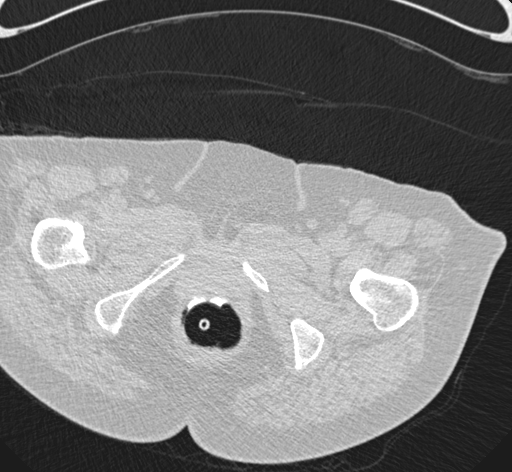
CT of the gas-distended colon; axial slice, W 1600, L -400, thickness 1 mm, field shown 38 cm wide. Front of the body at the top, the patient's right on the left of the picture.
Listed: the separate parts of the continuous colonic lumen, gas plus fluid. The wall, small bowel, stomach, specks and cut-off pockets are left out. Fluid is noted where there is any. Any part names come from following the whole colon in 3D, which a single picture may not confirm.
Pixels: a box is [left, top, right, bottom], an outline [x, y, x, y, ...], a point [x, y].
The fluid lies against the anterior wall of the bowel, so the patient is prone (face down).
Height: about 18 cm below the top of the iliac crests. The open lumen of the colon shows in one place.
Rectum at [185, 298, 240, 347]: 3.3 cm wide, fluid fills about 15%, contrast-tagged, about 640 HU, up to 9 mm deep, fluid at [187, 298, 228, 309].